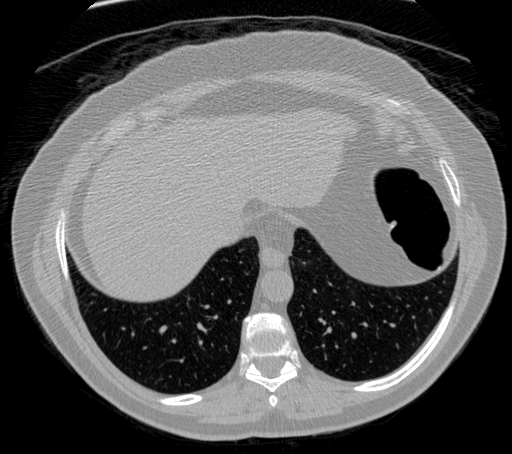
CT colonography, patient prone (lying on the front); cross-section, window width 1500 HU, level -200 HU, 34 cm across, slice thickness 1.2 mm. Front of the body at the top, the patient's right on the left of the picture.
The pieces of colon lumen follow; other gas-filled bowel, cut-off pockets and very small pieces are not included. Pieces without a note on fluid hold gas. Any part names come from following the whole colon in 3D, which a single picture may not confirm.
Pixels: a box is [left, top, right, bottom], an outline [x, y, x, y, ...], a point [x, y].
Height: about 21 cm above the iliac crests. One piece of colon lumen.
Colonic loop, on the patient's left, at outline [389, 169, 415, 172, 432, 188, 441, 204, 449, 228, 440, 251, 441, 262, 434, 269, 412, 261, 392, 237, 398, 222, 385, 218, 375, 186, 378, 174]: 3.4 cm wide.